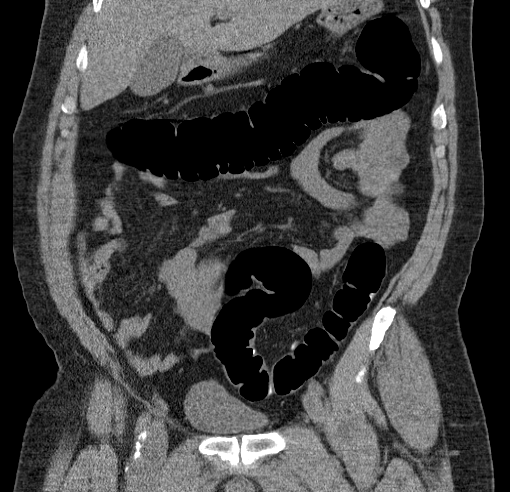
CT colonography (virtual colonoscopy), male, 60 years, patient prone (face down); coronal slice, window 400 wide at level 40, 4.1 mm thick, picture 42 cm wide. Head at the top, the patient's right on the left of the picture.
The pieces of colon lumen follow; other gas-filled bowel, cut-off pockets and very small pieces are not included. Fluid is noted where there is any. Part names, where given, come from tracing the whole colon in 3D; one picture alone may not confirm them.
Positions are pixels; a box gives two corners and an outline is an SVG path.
6 separate pieces of colon lumen.
| Part | Side | Place | Width |
| --- | --- | --- | --- |
| transverse colon | on the patient's right | x1=111 y1=131 x2=120 y2=155 | 0.8 cm |
| splenic flexure running into the transverse colon | across the midline | outline M392 20L406 29L418 58V73L403 77L415 81L414 89L396 107L355 120L346 114L330 121L326 113L324 121L317 115L320 125L303 122L308 134L301 142L292 140L290 152L277 146V157L267 155L259 164L252 158V165L243 164L238 172L230 171L228 160L224 172L216 162L217 174L205 179L198 170L195 179H187L179 169L168 176L126 160L123 130L131 121L146 125L148 143L151 123L158 120L172 127L174 141L183 123L203 118L212 124L228 113L245 114L254 131L250 109L256 103L266 107L269 94L285 79L300 78L313 64L331 65L338 75L343 67L353 68L389 87L380 72L359 59L357 44L369 23L397 26Z | 3.9 cm |
| sigmoid colon | near the midline | outline M267 248L284 249L297 256L309 270L310 283L298 306L264 314L249 328L252 334L242 348L251 350L252 359H260L256 374H266L264 395L250 399L241 392L249 380H232L215 349L212 330L224 308L234 301L247 299L253 291L268 296L277 294L254 272L248 274L245 285L237 286L230 280L233 267L243 255Z | 3.3 cm |
| sigmoid colon | on the patient's left | outline M316 329L323 331L334 347L325 357L319 358L320 363L315 371L305 377L296 387H290L286 392H278L275 384V367L285 358L297 361V349L301 346L310 347L306 341V336Z | 2.3 cm |
| sigmoid colon | on the patient's left | outline M328 312H331L338 319L347 325L341 337H336L326 328L324 318Z | 1.3 cm |
| sigmoid-descending junction | on the patient's left | outline M370 243L381 249L383 274L377 281V288L366 294L368 301L365 307L353 319H350L334 308L336 295L339 291L344 292L345 288L352 292L359 290L352 280L344 276L355 251L362 245Z | 2.9 cm |